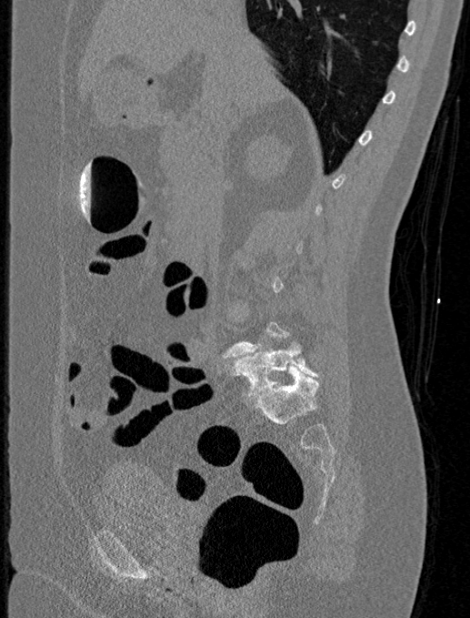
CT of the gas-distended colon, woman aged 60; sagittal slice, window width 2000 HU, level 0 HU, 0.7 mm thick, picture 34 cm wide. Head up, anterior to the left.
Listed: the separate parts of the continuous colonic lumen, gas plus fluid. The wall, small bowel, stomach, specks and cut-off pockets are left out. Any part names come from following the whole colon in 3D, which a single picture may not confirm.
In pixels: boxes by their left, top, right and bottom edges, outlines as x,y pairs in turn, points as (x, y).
Patient prone (face down): fluid settles along the front wall.
The plane lies 3 cm right of the midline. Colon lumen: 5 pieces.
1. Colonic loop: (l=78, t=156, r=137, b=232); 4.2 cm wide; about 20% fluid, tagged (560 HU), up to 12 mm deep, fluid at (l=78, t=162, r=94, b=220).
2. Colonic loop: (l=177, t=469, r=204, b=499); 1.7 cm wide; filled with gas.
3. Colonic loop: (l=198, t=426, r=239, b=465); 2.7 cm wide; no fluid.
4. Rectum: (l=200, t=496, r=298, b=587); 5.1 cm wide; filled with gas.
5. Colonic loop: (l=242, t=443, r=302, b=508); 3.0 cm wide; filled with gas.